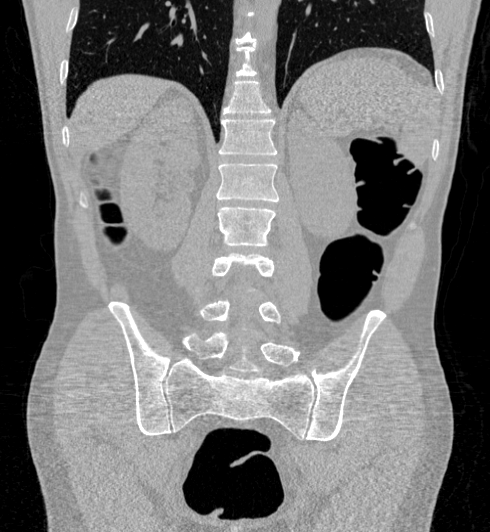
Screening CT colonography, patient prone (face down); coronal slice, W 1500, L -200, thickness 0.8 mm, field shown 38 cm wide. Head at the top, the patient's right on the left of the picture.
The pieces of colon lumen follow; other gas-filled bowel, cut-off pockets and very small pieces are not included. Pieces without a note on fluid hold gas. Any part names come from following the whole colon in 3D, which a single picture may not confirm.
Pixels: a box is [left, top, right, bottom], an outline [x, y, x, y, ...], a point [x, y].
Colon lumen: 5 pieces.
1. Loop of colon, on the patient's right: [101, 204, 121, 222]; 1.4 cm wide.
2. Loop of colon, on the patient's right: [106, 227, 125, 241]; 1.0 cm wide.
3. Loop of colon, near the midline: [183, 429, 283, 519]; 4.3 cm wide.
4. Loop of colon, on the patient's left: [318, 235, 382, 319]; 4.1 cm wide.
5. Loop of colon, on the patient's left: [350, 137, 421, 234]; 3.5 cm wide.